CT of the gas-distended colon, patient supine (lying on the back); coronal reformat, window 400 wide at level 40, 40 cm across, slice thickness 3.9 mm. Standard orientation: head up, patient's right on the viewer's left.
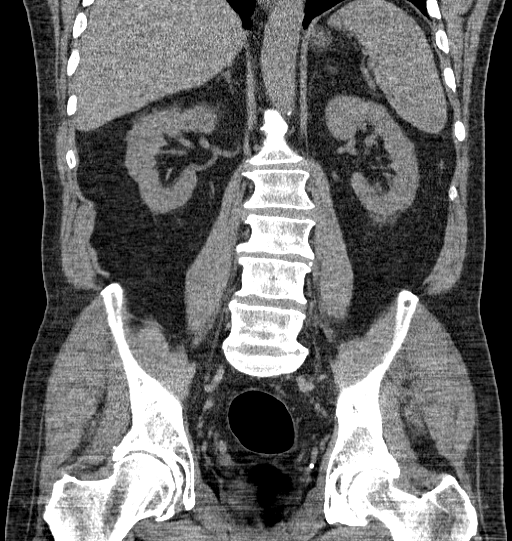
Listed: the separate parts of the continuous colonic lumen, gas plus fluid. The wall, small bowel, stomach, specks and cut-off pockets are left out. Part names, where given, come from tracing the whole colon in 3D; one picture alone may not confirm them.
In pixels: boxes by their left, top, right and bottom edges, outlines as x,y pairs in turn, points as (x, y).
The open lumen of the colon shows in one place.
1. Upper rectum or lowest sigmoid colon, near the midline: (l=230, t=392, r=291, b=452); 4.2 cm wide; gas-filled, no fluid.